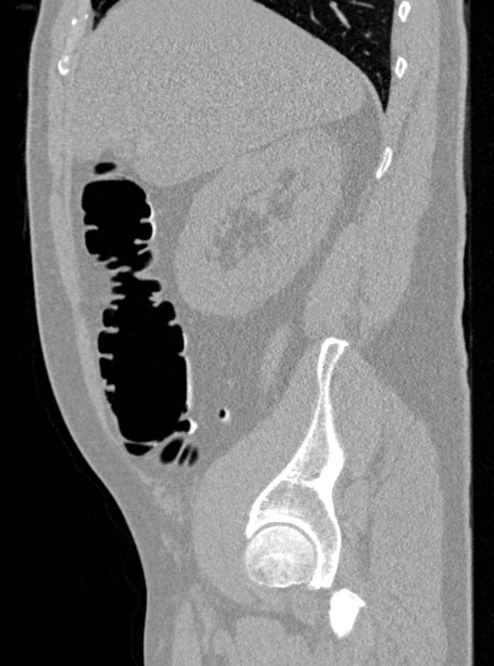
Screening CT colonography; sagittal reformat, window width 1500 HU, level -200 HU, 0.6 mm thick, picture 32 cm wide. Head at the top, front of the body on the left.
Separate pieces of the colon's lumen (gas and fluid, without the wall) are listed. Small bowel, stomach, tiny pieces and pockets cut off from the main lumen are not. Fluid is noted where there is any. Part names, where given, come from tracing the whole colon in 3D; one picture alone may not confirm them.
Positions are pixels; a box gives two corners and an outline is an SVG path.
The fluid lies against the posterior wall of the bowel, so the patient is supine (lying on the back).
The plane lies 7 cm right of the midline. The open lumen of the colon shows in 4 places.
1. Ascending colon near the cecum: outline M107 180H128L144 193L149 214L138 222L150 225V236L132 242L146 244L136 254L150 257L130 273L155 280L159 288L147 297L151 306L170 303L174 316L166 323L178 325L187 339L177 355L189 359L191 405L177 421L189 425L161 440L123 435L106 395L116 386L101 372L100 359L114 356L99 350V334L120 329L106 326L104 312L116 310L113 300L126 297L114 291L123 283L113 278L132 271L128 264L108 267L118 258L99 259L86 244V233L99 227L84 221L85 187Z; 4.8 cm wide; under 5% fluid, contrast-tagged, about 280 HU, up to 5 mm deep, fluid at x1=182 y1=334 x2=187 y2=346 and x1=184 y1=357 x2=191 y2=407.
2. Hepatic flexure: x1=96 y1=163 x2=113 y2=173; 0.6 cm wide.
3. Cecum-ascending junction: x1=125 y1=443 x2=149 y2=455; 0.6 cm wide.
4. Cecum: x1=162 y1=441 x2=180 y2=461; 0.8 cm wide.